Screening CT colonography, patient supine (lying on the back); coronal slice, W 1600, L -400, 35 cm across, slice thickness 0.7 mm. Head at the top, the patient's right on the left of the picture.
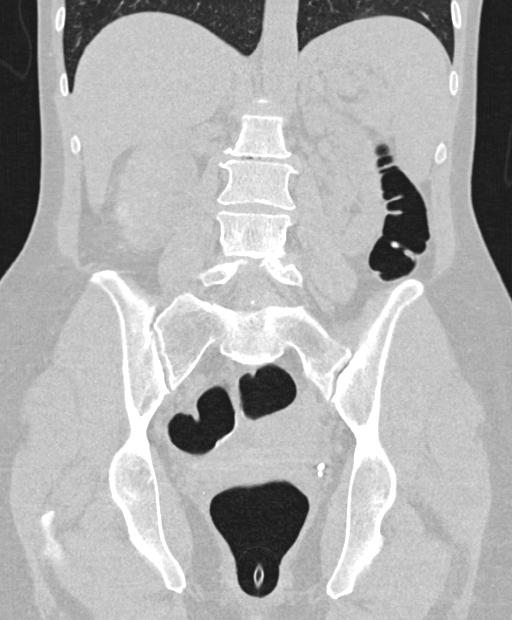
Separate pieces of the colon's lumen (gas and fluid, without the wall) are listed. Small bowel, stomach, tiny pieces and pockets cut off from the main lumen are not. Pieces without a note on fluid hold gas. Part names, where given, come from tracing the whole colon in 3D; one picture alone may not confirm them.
Boxes give (left top right bottom), outlines (x y x y ...) and points (x y), in pixels.
Colon lumen: 4 pieces.
1. Sigmoid colon, on the patient's right: outline (215 387 222 388 230 402 233 411 233 425 230 431 218 438 205 452 189 452 178 447 172 441 169 423 177 414 190 415 198 422 198 400); 2.3 cm wide; gas-filled; some tagged residue lies along the wall.
2. Rectum, near the midline: outline (274 482 292 485 306 498 308 509 294 541 280 558 275 585 269 592 256 596 242 589 235 556 216 527 210 509 213 498 221 492); 5.0 cm wide.
3. Sigmoid colon, near the midline: (240 366 295 418); 2.8 cm wide.
4. Descending colon, on the patient's left: outline (393 166 415 188 423 202 428 238 421 252 403 248 402 253 413 262 409 272 383 279 381 271 372 268 369 261 375 244 384 234 386 216 404 212 399 208 388 208 389 202 403 197 401 193 384 198 382 178 385 173 381 171); 2.4 cm wide.